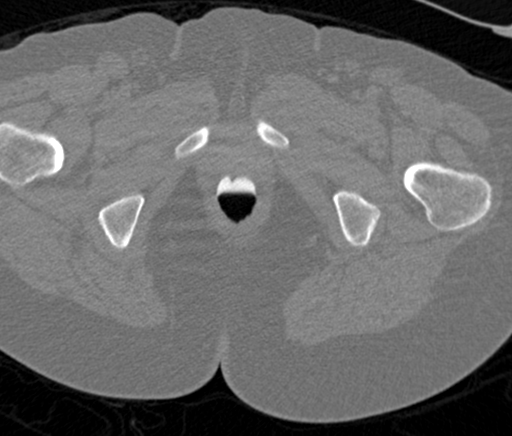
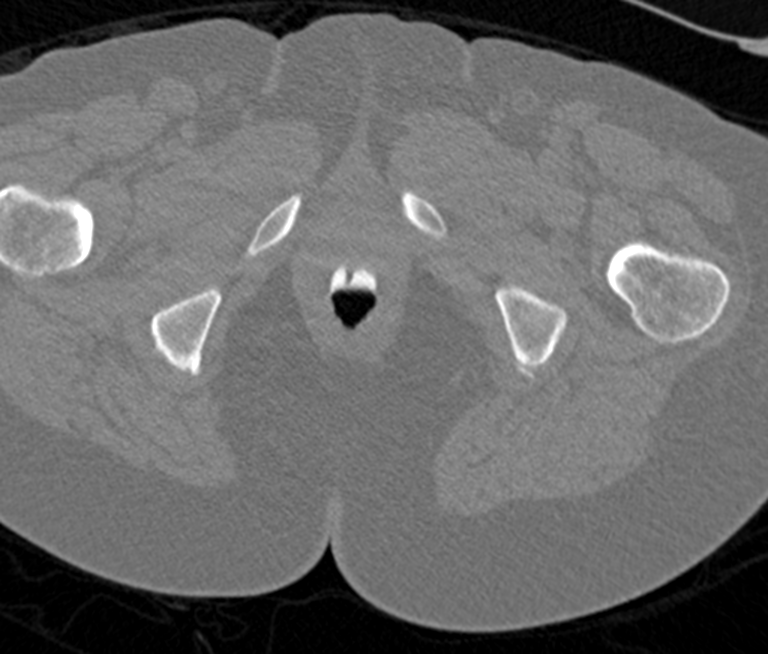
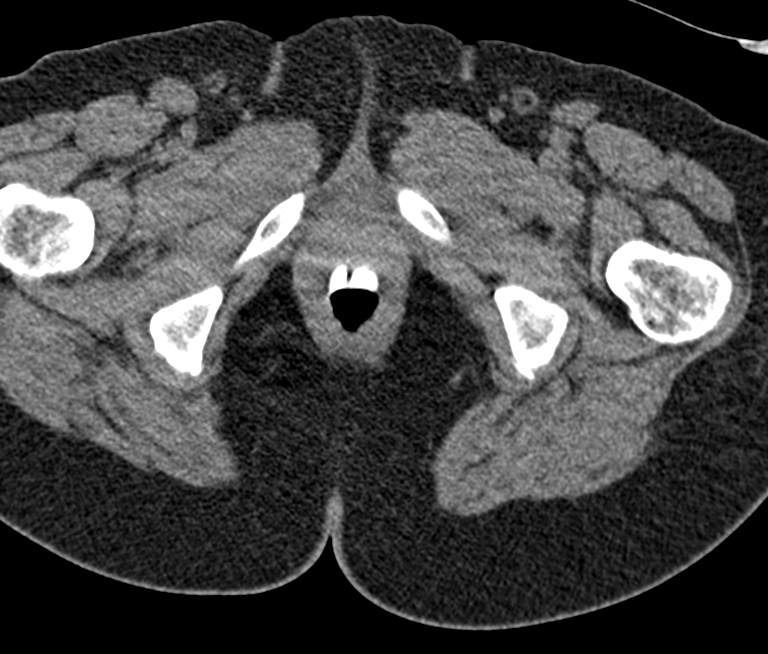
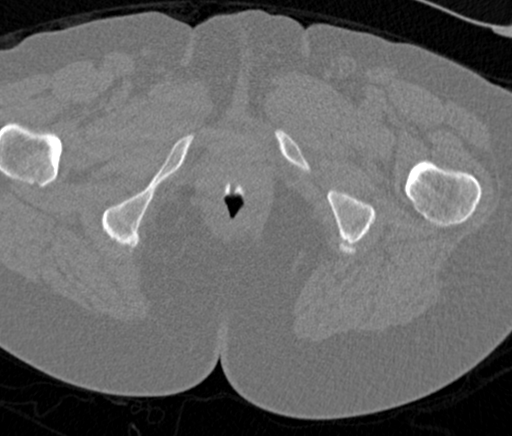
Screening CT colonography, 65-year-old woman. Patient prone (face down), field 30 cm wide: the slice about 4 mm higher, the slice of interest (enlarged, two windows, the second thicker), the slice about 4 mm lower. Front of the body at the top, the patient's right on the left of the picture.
The slice lies about 17 cm below the top of the iliac crests.
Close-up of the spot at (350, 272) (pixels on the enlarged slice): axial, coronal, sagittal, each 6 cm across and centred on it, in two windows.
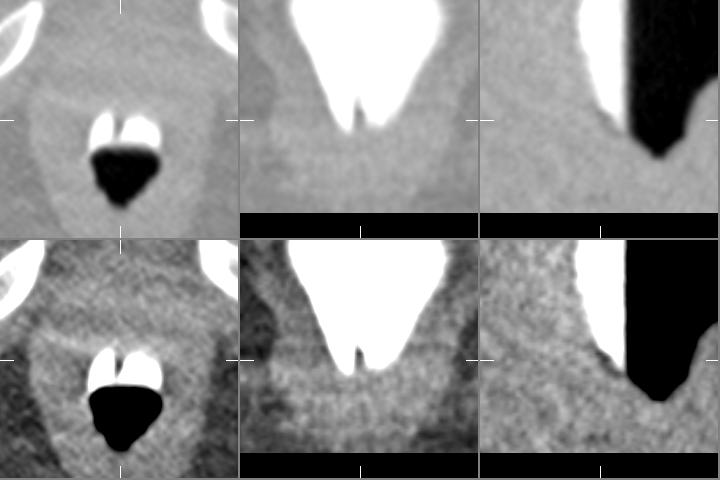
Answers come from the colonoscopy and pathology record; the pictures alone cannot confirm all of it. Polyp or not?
Likely a fold or residue; no polyp is recorded here or elsewhere in this colon.